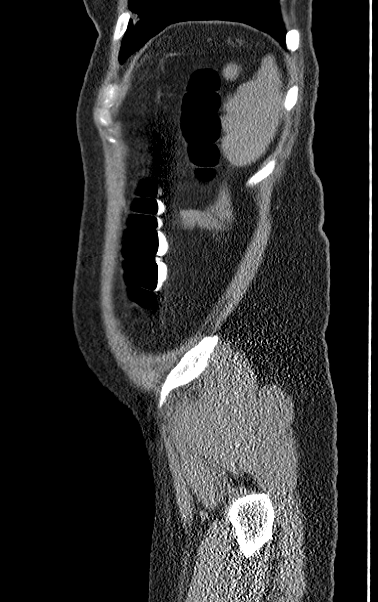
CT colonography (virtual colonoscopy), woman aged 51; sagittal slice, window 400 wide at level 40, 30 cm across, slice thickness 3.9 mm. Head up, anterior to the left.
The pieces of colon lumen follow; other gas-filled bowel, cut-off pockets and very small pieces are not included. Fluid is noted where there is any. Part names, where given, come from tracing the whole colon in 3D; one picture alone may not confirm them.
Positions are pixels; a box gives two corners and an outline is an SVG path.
Position: supine (face up), as the fluid layers on the posterior side.
The plane lies 12 cm left of the midline. The open lumen of the colon shows in 8 places.
| Part | Place | Width | Content |
| --- | --- | --- | --- |
| colonic loop | x1=126 y1=230 x2=166 y2=288 | 2.2 cm | about 20% fluid, tagged (980 HU), up to 9 mm deep, fluid at x1=155 y1=231 x2=166 y2=254 and x1=153 y1=258 x2=164 y2=285 |
| colonic loop | x1=131 y1=215 x2=155 y2=227 | 0.9 cm | gas |
| colonic loop | x1=132 y1=288 x2=153 y2=303 | 0.9 cm | gas |
| colonic loop | x1=136 y1=199 x2=161 y2=213 | 1.1 cm | about 15% fluid, contrast-tagged, about 730 HU, up to 5 mm deep, fluid at x1=156 y1=202 x2=161 y2=210 |
| colonic loop | x1=182 y1=114 x2=218 y2=141 | 2.1 cm | gas |
| colonic loop | x1=184 y1=93 x2=218 y2=111 | 1.5 cm | gas |
| colonic loop | x1=190 y1=70 x2=217 y2=89 | 1.5 cm | gas |
| colonic loop | x1=190 y1=145 x2=216 y2=165 | 1.5 cm | gas |